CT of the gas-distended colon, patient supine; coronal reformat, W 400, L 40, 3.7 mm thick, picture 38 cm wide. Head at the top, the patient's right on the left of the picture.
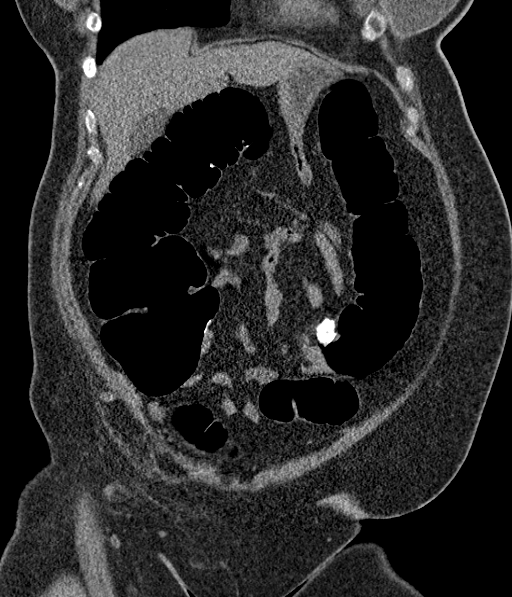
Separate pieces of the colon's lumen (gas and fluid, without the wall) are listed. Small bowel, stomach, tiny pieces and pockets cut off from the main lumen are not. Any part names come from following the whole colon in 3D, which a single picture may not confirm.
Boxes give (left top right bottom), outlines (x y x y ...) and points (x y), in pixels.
Colon lumen: 5 pieces.
Loop of colon, on the patient's right, at outline (227 89 256 100 264 115 265 146 250 155 258 140 246 143 242 137 240 149 232 145 234 161 221 167 209 160 219 174 198 195 172 182 185 196 172 202 185 205 188 215 175 232 151 233 148 247 169 237 182 239 205 272 203 281 189 283 184 293 210 288 218 302 204 323 190 374 170 390 147 392 108 350 102 333 109 323 146 316 152 307 129 306 107 317 96 312 91 270 108 258 88 257 84 237 96 214 104 215 100 206 115 193 113 181 139 159 150 166 146 154 155 152 159 139 174 143 167 131 175 115 185 116 186 108 193 111 215 94 220 101): 5.6 cm wide, gas, with bright residue at its wall. Loop of colon, on the patient's right, at outline (192 406 199 406 204 409 211 417 209 423 202 429 195 440 191 440 182 431 179 426 180 422 178 421 177 417 183 411): 1.9 cm wide, gas only. Loop of colon, on the patient's right, at outline (213 425 217 425 220 431 224 433 222 441 215 447 207 447 200 445 198 443): 1.3 cm wide, gas-filled, no fluid. Loop of colon, on the patient's left, at (260 379 356 423): 3.0 cm wide, gas-filled, no fluid. Loop of colon, on the patient's left, at outline (343 83 358 85 368 99 376 129 365 138 382 142 396 185 395 194 380 205 398 204 403 209 405 231 401 236 409 237 415 246 421 282 416 315 407 336 386 360 365 374 336 369 326 351 343 336 340 320 344 311 350 306 364 311 358 299 366 295 355 285 358 274 353 251 356 224 365 213 349 212 351 206 336 174 334 158 325 154 321 139 323 103): 4.6 cm wide, no fluid.